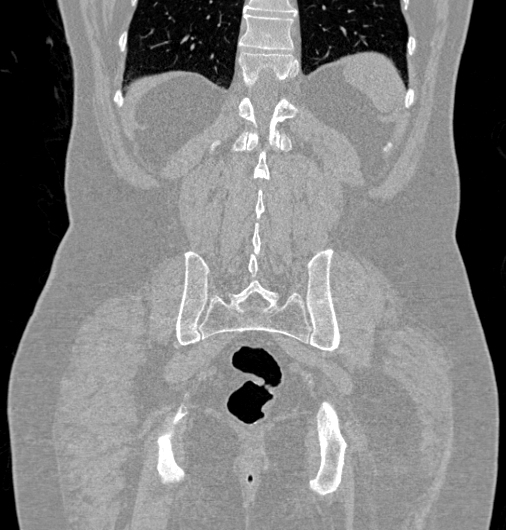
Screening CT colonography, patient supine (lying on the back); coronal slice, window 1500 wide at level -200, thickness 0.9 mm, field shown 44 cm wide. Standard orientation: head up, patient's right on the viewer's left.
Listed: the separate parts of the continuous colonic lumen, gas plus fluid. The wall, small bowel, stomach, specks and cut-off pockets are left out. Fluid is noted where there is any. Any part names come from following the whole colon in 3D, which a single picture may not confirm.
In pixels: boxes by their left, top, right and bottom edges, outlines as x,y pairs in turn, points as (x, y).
2 separate pieces of colon lumen.
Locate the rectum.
Near the midline, outline (248,381,258,387,263,386,271,395,271,398,266,400,260,407,260,411,263,415,252,422,245,422,240,419,229,410,227,404,230,396), 2.6 cm wide; rectum near the sigmoid colon, near the midline, outline (242,347,249,347,252,349,261,348,271,356,276,362,280,373,279,382,276,385,272,386,270,383,265,383,265,379,262,376,251,372,245,372,234,366,233,356), 2.2 cm wide.